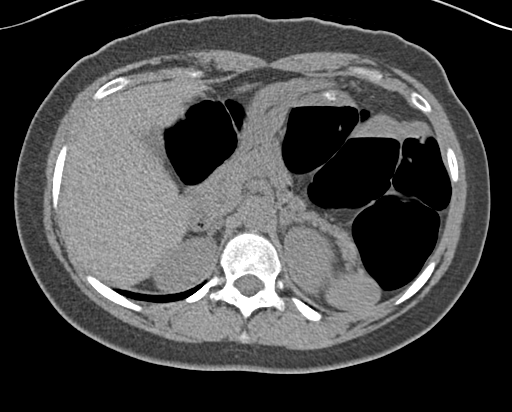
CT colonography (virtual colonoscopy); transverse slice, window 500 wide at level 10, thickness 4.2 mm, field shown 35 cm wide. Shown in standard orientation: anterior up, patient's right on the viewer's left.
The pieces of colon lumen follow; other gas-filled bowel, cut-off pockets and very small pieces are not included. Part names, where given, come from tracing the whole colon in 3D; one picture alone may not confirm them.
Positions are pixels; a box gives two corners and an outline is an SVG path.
Patient prone: fluid settles along the front wall.
Level: about 16 cm above the iliac crests. 5 separate pieces of colon lumen.
1. Colon, on the patient's right: outline M205 102H212L217 108L234 133L235 144L229 155L203 178L188 183L182 179L172 161L173 157H169L167 152L168 133L187 122L191 109Z; 3.7 cm wide; no fluid.
2. Colon, near the midline: x1=226 y1=102 x2=240 y2=121; 0.7 cm wide; gas only.
3. Colon, on the patient's left: x1=284 y1=89 x2=357 y2=171; 3.5 cm wide; fluid fills about 20%, not tagged, about 40 HU, up to 14 mm deep, fluid at x1=291 y1=89 x2=355 y2=109.
4. Colon, on the patient's left: outline M376 117L398 122L414 120L429 128L430 140L436 143L450 188L444 206L435 208L412 191L394 185L400 166L405 162L414 165L411 153L407 150L404 154V143L398 141L389 185L382 193L359 204L330 205L323 200L315 176L361 126Z; 4.0 cm wide; 20% of it is fluid, not tagged, about 50 HU, up to 20 mm deep, fluid at x1=352 y1=117 x2=431 y2=145.
5. Colon, on the patient's left: x1=353 y1=202 x2=438 y2=288; 4.8 cm wide; gas-filled, no fluid.